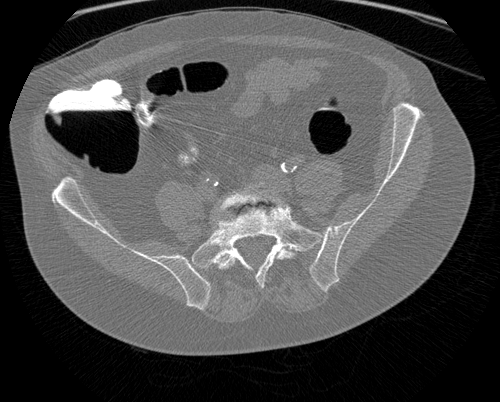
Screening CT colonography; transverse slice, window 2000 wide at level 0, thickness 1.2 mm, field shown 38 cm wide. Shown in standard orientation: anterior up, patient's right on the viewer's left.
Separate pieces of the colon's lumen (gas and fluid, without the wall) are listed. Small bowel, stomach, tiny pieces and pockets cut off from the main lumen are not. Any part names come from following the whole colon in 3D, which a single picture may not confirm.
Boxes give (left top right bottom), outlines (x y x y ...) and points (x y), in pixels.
Position: prone, as the fluid layers on the front side.
Level: about 4 cm below the top of the iliac crests. 4 separate pieces of colon lumen.
Cecum near the ascending colon, on the patient's right, at (46 80 138 172): 5.2 cm wide, 30% of it is fluid, contrast-tagged, about 1490 HU, up to 26 mm deep, fluid at (55 80 132 113). Sigmoid colon, on the patient's right, at (147 68 182 94): 1.8 cm wide, no fluid. Sigmoid colon, on the patient's right, at (184 62 227 91): 2.2 cm wide, gas only. Sigmoid colon near the descending colon, on the patient's left, at (309 111 350 153): 2.8 cm wide, gas-filled; some tagged residue lies along the wall.